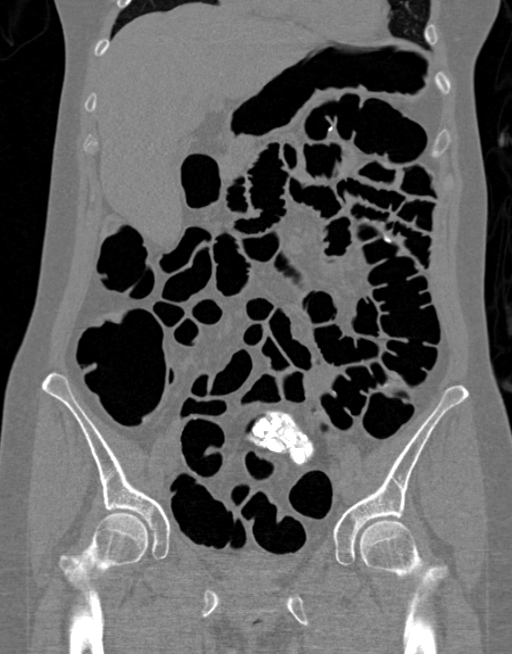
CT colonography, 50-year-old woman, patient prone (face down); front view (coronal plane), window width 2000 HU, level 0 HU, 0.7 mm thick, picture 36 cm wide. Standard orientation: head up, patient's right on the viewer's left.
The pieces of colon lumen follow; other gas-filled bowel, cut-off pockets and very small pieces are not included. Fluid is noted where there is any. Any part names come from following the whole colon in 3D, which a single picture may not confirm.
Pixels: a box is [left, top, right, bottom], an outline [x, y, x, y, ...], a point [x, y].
Colon lumen: 13 pieces.
1. Cecum, on the patient's right: [77, 309, 165, 424]; 4.8 cm wide.
2. Hepatic flexure, on the patient's right: [97, 226, 153, 298]; 3.1 cm wide.
3. Sigmoid colon, on the patient's right: outline [181, 474, 194, 479, 195, 485, 202, 486, 214, 500, 220, 502, 231, 513, 234, 524, 237, 520, 240, 522, 245, 537, 241, 546, 232, 546, 230, 539, 222, 547, 196, 543, 181, 529, 172, 509, 172, 498, 177, 490, 171, 489]; 3.2 cm wide.
4. Sigmoid colon, on the patient's right: [181, 419, 223, 476]; 2.1 cm wide.
5. Sigmoid colon, near the midline: [232, 486, 248, 504]; 0.9 cm wide.
6. Sigmoid colon, near the midline: outline [257, 492, 261, 492, 267, 501, 275, 506, 276, 524, 285, 516, 301, 524, 305, 538, 302, 545, 295, 551, 276, 553, 258, 543, 253, 532, 255, 516, 252, 515, 247, 519, 242, 513, 244, 506]; 2.2 cm wide.
7. Sigmoid colon, near the midline: outline [269, 411, 288, 414, 311, 442, 312, 452, 305, 461, 297, 463, 289, 452, 273, 452, 265, 446, 256, 444, 252, 439, 251, 429, 247, 430, 248, 425]; 2.7 cm wide; filled with fluid, tagged bright, near 1350 HU.
8. Sigmoid colon, on the patient's left: [289, 471, 331, 518]; 2.7 cm wide.
9. Descending colon running into the left colic (splenic) flexure, on the patient's left: outline [345, 94, 358, 97, 359, 109, 368, 99, 386, 102, 402, 117, 419, 125, 426, 138, 423, 149, 404, 162, 392, 161, 385, 150, 381, 155, 376, 151, 366, 153, 354, 141, 355, 130, 348, 139, 341, 137, 336, 114, 332, 120, 328, 114, 323, 116, 329, 124, 323, 138, 309, 137, 305, 124, 312, 111, 328, 102, 338, 102]; 3.3 cm wide.
10. Transverse colon, on the patient's left: outline [374, 363, 381, 367, 385, 379, 381, 383, 376, 381, 374, 387, 368, 386, 367, 391, 362, 388, 358, 390, 358, 393, 365, 397, 358, 414, 352, 414, 347, 406, 342, 407, 350, 417, 351, 423, 347, 428, 339, 428, 332, 422, 323, 406, 322, 397, 329, 395, 336, 398, 338, 396, 333, 388, 334, 383, 340, 375, 347, 381, 352, 379, 346, 372, 349, 367, 365, 367, 373, 378, 371, 365]; 1.5 cm wide.
11. Transverse colon, on the patient's left: [359, 226, 376, 239]; 0.8 cm wide.
12. Transverse colon, on the patient's left: outline [380, 239, 396, 247, 395, 257, 412, 260, 416, 272, 405, 280, 418, 276, 425, 279, 426, 288, 417, 294, 428, 292, 430, 300, 418, 307, 431, 305, 438, 322, 438, 341, 421, 342, 425, 347, 435, 348, 435, 360, 430, 369, 419, 367, 425, 375, 414, 385, 401, 373, 389, 369, 382, 358, 385, 353, 398, 356, 388, 348, 388, 341, 407, 343, 409, 339, 391, 336, 383, 329, 381, 316, 390, 312, 381, 310, 386, 301, 377, 300, 373, 291, 387, 287, 388, 283, 373, 284, 368, 279, 374, 268, 389, 258, 367, 261, 363, 247]; 2.5 cm wide; gas-filled; some tagged residue lies along the wall.
13. Sigmoid colon, on the patient's left: [363, 394, 413, 438]; 2.5 cm wide.